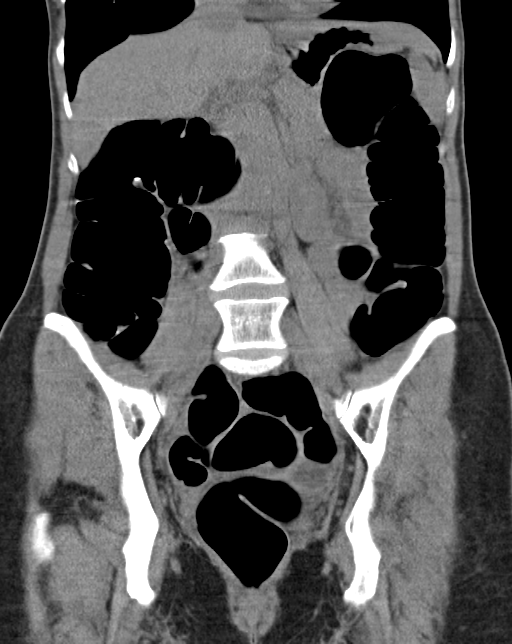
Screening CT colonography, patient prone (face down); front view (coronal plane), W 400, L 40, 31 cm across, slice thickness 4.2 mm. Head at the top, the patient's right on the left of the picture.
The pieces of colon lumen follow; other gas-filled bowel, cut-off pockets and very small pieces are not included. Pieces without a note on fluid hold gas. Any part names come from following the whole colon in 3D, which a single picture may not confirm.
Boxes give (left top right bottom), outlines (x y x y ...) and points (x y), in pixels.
11 separate pieces of colon lumen.
Stretch from the right colic (hepatic) flexure to the upper cecum or lowest ascending colon, on the patient's right, at outline (196 119 229 147 229 183 210 195 199 183 191 201 181 188 170 205 156 176 152 190 142 176 126 181 161 207 155 216 164 233 168 277 161 295 148 298 158 304 157 315 133 308 132 318 111 320 103 326 113 328 111 334 98 337 89 319 72 317 64 303 65 293 89 297 67 287 71 264 96 272 90 258 73 257 79 226 100 223 95 216 78 215 78 204 97 200 77 195 81 177 113 130 133 122 161 127 181 120 177 138 182 141): 4.3 cm wide. Cecum, on the patient's right, at outline (137 321 144 321 145 323 151 323 155 326 155 329 146 344 135 354 125 354 124 352 114 349 111 343 135 325): 1.4 cm wide. Sigmoid colon, on the patient's right, at (190 371 236 439): 2.0 cm wide. Rectum, near the midline, at outline (218 487 231 488 245 509 280 530 285 537 285 548 279 559 256 583 244 581 201 533 198 518 201 505): 3.3 cm wide. Sigmoid colon, near the midline, at (215 415 292 467): 2.7 cm wide. Rectum near the sigmoid colon, near the midline, at outline (243 480 254 480 255 482 269 483 273 487 286 488 292 495 291 501 294 503 292 505 293 508 289 513 282 514 281 516 266 511 252 501 245 492 238 489 237 483): 1.6 cm wide. Sigmoid colon, near the midline, at outline (288 375 297 375 309 385 321 422 332 443 332 451 327 459 307 454 306 437 314 431 313 424 301 429 290 421 286 412 276 414 255 407 245 397 246 383 278 380): 2.2 cm wide. Descending colon running into the splenic flexure, on the patient's left, at (322 52 410 143): 3.9 cm wide. Descending colon, on the patient's left, at (342 249 368 275): 1.5 cm wide. Descending colon near the sigmoid colon, on the patient's left, at outline (377 263 387 264 388 274 432 269 439 276 437 293 440 300 435 312 374 355 364 349 355 335 355 314 363 308 364 315 371 318 378 299 410 288 408 279 401 275 375 285 371 274): 2.6 cm wide. Transverse colon near the splenic flexure, on the patient's left, at (368 99 443 265): 3.7 cm wide.